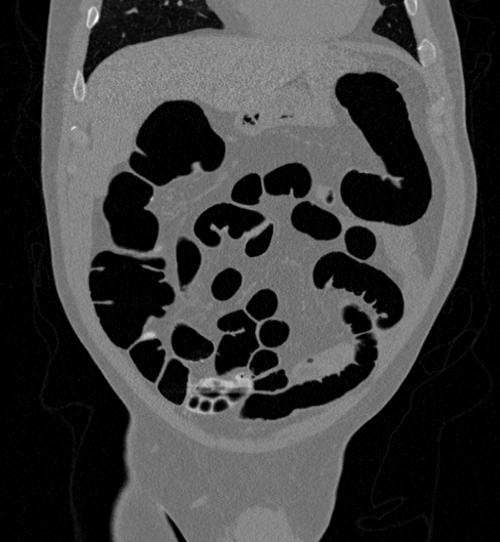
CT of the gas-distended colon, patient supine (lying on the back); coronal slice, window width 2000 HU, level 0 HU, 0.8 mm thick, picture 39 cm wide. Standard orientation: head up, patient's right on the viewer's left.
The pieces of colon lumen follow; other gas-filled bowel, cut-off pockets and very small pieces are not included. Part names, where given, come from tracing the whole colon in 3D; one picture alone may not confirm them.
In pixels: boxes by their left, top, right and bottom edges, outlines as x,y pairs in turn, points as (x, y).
The open lumen of the colon shows in 4 places.
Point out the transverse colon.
On the patient's right, (l=104, t=172, r=157, b=250), 3.3 cm wide, gas only; on the patient's left, outline (366,73,380,74,397,85,395,90,404,102,407,120,427,169,430,198,421,216,409,223,365,219,355,214,342,198,342,180,351,171,377,175,382,181,388,179,397,189,402,188,404,179,387,170,382,157,336,95,340,78), 4.1 cm wide, no fluid.
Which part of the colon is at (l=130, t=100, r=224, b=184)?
Hepatic flexure, 5.0 cm wide, gas only.
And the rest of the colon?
Cecum, on the patient's right, outline (105,251,140,260,162,259,161,268,140,265,162,273,163,277,157,281,169,285,174,295,171,302,160,306,163,315,150,314,145,319,140,334,126,348,111,340,94,304,109,305,114,301,93,300,91,296,90,273,105,268,92,266,92,262), 3.8 cm wide, gas only.